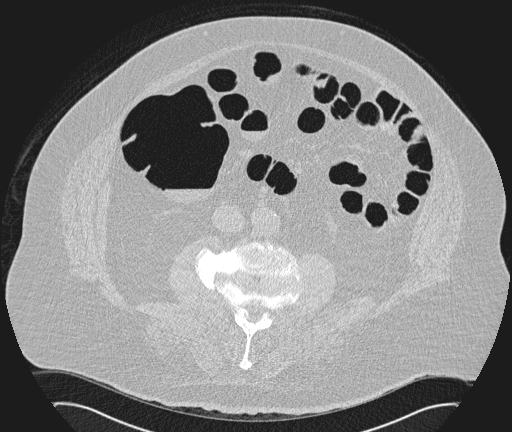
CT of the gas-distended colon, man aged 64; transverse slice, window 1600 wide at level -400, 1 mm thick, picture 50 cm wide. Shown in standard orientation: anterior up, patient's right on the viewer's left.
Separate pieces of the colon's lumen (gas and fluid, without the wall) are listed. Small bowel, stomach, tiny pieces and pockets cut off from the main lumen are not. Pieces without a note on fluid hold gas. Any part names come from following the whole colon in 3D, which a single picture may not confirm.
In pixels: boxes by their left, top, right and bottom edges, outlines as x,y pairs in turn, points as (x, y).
The fluid lies against the posterior wall of the bowel, so the patient is supine.
The slice lies about 2 cm above the top of the iliac crests. Colon lumen: 2 pieces.
1. Colonic loop, on the patient's right: (l=121, t=85, r=228, b=203); 6.9 cm wide; 5% of it is fluid, untagged (30 HU), up to 18 mm deep, fluid at (l=160, t=186, r=213, b=203).
2. Colonic loop, on the patient's left: (l=329, t=162, r=365, b=185); 2.1 cm wide.
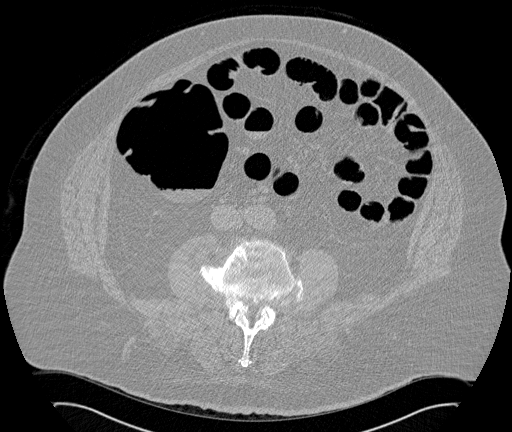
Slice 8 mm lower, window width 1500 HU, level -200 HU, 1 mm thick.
The open lumen of the colon shows in 2 places.
1. Colonic loop, on the patient's right: (l=117, t=80, r=227, b=202); 7.4 cm wide; fluid fills about 5%, untagged (20 HU), up to 16 mm deep, fluid at (l=164, t=187, r=212, b=202).
2. Colonic loop, on the patient's left: outline (345,158,347,160,349,159,358,165,358,173,363,173,363,177,359,181,354,181,350,179,347,180,342,178,339,174,334,171,336,164); 1.9 cm wide.
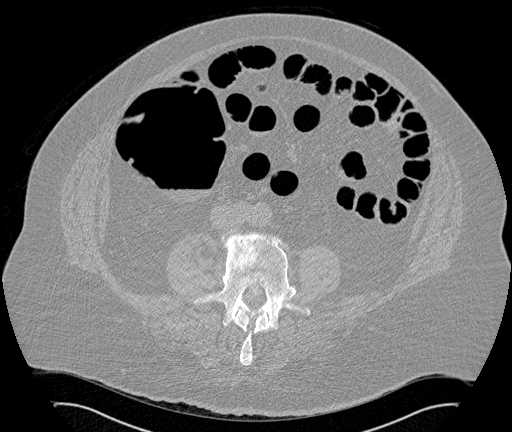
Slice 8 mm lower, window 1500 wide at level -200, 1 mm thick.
The open lumen of the colon shows in 3 places.
1. Colonic loop, on the patient's right: (l=116, t=86, r=225, b=201); 7.7 cm wide; about 5% fluid, untagged (30 HU), up to 14 mm deep, fluid at (l=163, t=188, r=211, b=201).
2. Colonic loop, on the patient's right: (l=181, t=72, r=197, b=81); 0.9 cm wide.
3. Colonic loop, on the patient's left: (l=342, t=152, r=365, b=178); 1.9 cm wide.